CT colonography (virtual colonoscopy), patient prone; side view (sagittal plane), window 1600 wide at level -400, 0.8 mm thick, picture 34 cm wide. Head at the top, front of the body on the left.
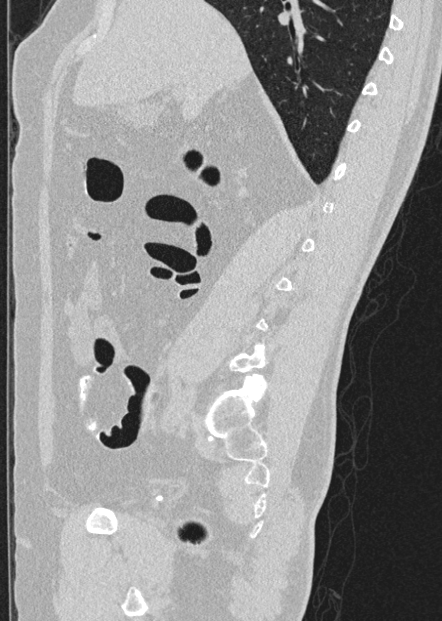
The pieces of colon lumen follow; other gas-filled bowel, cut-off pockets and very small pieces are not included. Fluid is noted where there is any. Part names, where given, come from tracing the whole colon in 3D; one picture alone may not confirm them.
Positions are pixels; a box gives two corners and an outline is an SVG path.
The plane lies 4 cm right of the midline. Colon lumen: 4 pieces.
| Part | Place | Width |
| --- | --- | --- |
| transverse colon | x1=85 y1=158 x2=122 y2=201 | 2.8 cm |
| rectum | x1=179 y1=524 x2=204 y2=541 | 1.3 cm |
| right colic (hepatic) flexure | x1=184 y1=151 x2=201 y2=169 | 1.2 cm |
| right colic (hepatic) flexure | x1=202 y1=167 x2=218 y2=184 | 1.2 cm |